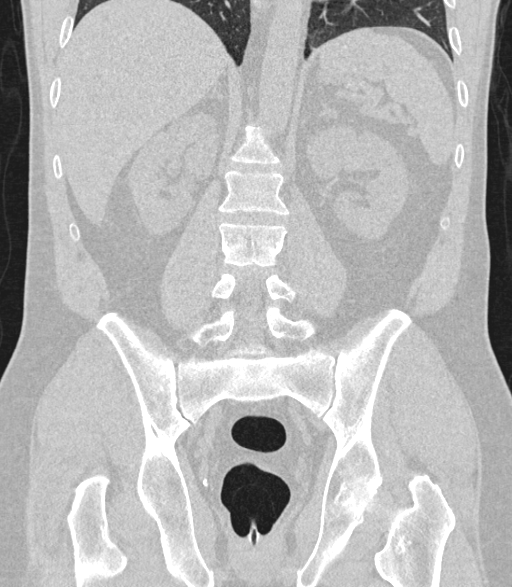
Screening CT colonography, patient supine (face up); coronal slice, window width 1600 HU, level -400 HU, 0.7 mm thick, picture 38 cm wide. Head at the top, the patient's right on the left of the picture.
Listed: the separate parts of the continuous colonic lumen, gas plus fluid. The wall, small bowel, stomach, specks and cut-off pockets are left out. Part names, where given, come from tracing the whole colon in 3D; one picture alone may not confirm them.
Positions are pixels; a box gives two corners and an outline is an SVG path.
Colon lumen: 2 pieces.
1. Rectum, near the midline: x1=221 y1=464 x2=289 y2=535; 3.8 cm wide; filled with gas.
2. Rectum near the sigmoid colon, near the midline: x1=232 y1=417 x2=285 y2=451; 2.5 cm wide; no fluid.